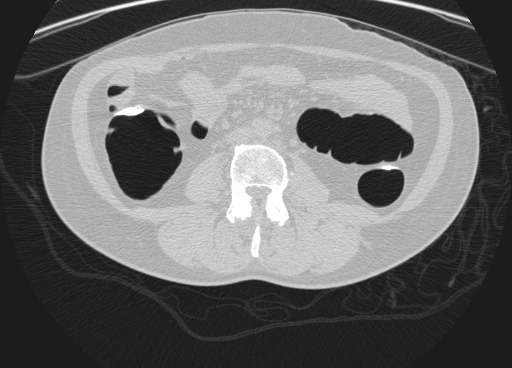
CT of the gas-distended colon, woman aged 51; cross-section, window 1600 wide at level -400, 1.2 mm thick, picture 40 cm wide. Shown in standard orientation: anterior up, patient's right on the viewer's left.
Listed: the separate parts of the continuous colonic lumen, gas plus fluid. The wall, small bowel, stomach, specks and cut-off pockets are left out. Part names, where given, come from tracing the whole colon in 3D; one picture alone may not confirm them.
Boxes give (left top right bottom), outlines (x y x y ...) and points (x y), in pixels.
Patient prone: fluid settles along the front wall.
The slice lies about 3 cm above the top of the iliac crests. 3 separate pieces of colon lumen.
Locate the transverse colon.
On the patient's left, (297 109 412 163), 3.8 cm wide, no fluid.
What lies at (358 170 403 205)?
Descending colon, 2.8 cm wide, gas, with bright residue at its wall.
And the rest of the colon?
Ascending colon, on the patient's right, (106 108 181 198), 5.0 cm wide, fluid fills about 5%, tagged bright, near 1410 HU, up to 7 mm deep, fluid at (116 108 143 116).
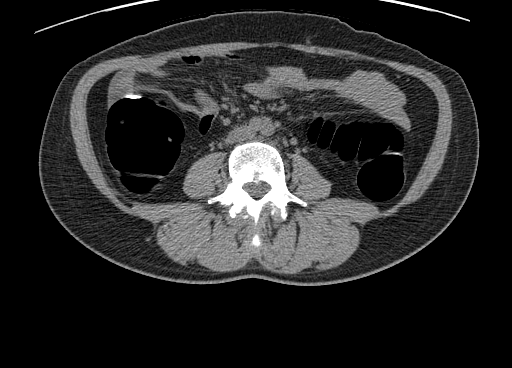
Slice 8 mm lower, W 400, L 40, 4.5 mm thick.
7 separate pieces of colon lumen.
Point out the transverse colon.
On the patient's left, (310 122 320 139), 0.6 cm wide, filled with gas; on the patient's left, (319 124 332 144), 0.8 cm wide, no fluid; on the patient's left, outline (353 125 361 127 361 132 355 153 347 158 344 158 340 154 340 142 339 141 334 148 332 147 332 143 337 131 340 128 343 132), 1.5 cm wide, filled with gas; on the patient's left, outline (382 125 390 126 396 132 399 138 398 141 394 141 392 135 384 147 374 153 372 152 367 156 361 157 359 155 359 152 367 128 378 127), 1.8 cm wide, gas only.
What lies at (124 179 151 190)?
Ascending colon, 0.9 cm wide, filled with gas.
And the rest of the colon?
Ascending colon, on the patient's right, (106 96 182 171), 4.0 cm wide, gas only.
Descending colon, on the patient's left, (358 156 402 198), 2.9 cm wide, gas only.
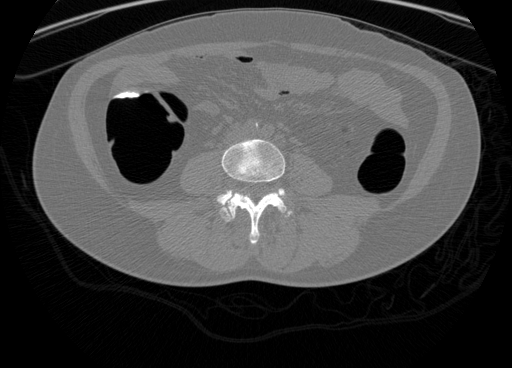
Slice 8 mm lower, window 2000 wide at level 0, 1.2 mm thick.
The open lumen of the colon shows in 3 places.
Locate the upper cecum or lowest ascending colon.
On the patient's right, outline (160 93 171 94 184 105 186 109 186 117 184 120 178 117), 1.0 cm wide, filled with gas.
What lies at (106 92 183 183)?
Ascending colon, 4.6 cm wide, under 5% fluid, tagged bright, near 1420 HU, up to 6 mm deep, fluid at (113 92 139 99).
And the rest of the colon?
Descending colon near the sigmoid colon, on the patient's left, (358 130 404 192), 3.1 cm wide, gas only.